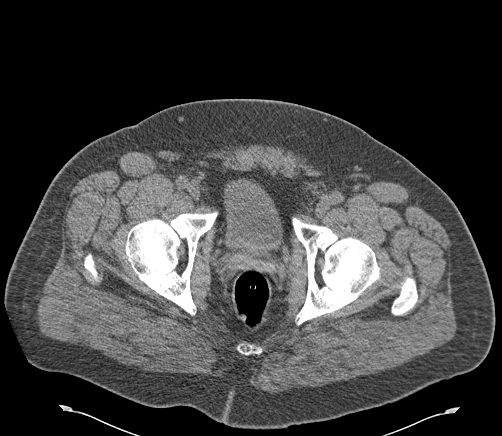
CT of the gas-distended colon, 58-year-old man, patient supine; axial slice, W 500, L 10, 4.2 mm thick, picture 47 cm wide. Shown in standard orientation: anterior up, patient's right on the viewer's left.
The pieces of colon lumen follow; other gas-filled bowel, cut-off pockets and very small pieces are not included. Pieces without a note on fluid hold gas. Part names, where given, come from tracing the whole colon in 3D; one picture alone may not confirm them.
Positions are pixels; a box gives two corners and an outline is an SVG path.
Height: about 16 cm below the iliac crests. Colon lumen: one piece.
| Part | Side | Place | Width |
| --- | --- | --- | --- |
| rectum | near the midline | x1=236 y1=273 x2=267 y2=320 | 3.0 cm |
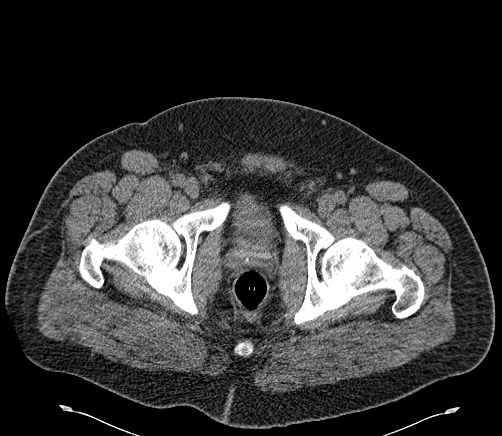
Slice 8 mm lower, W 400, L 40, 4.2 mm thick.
Colon lumen: one piece.
| Part | Side | Place | Width |
| --- | --- | --- | --- |
| rectum | near the midline | x1=236 y1=275 x2=265 y2=306 | 2.6 cm |
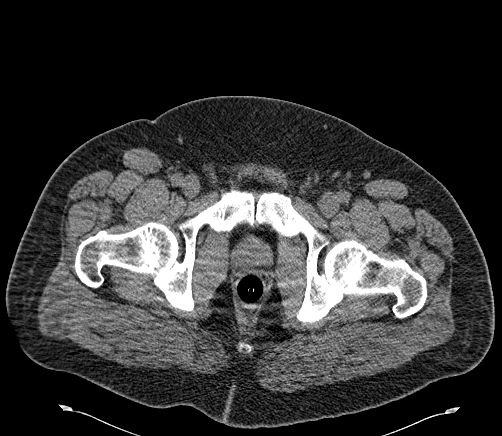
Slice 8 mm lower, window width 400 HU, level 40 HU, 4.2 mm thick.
One piece of colon lumen.
| Part | Side | Place | Width |
| --- | --- | --- | --- |
| rectum | near the midline | outline M249 278L257 280L261 287L259 295L253 299L243 297L239 292L240 283L244 279L246 280Z | 1.8 cm |